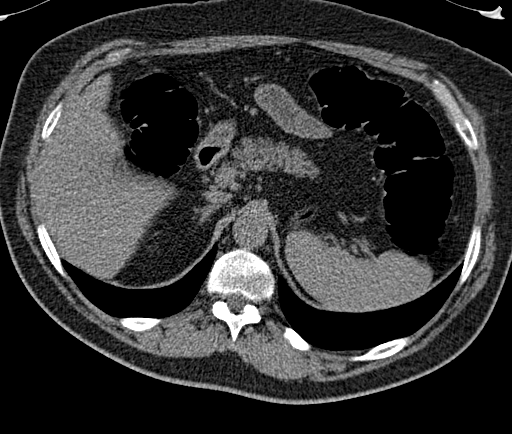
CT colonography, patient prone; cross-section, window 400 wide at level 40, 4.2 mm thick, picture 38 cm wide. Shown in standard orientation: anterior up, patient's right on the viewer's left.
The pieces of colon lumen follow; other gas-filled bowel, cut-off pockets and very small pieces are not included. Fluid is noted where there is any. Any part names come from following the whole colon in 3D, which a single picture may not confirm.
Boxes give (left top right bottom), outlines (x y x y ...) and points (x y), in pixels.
Level: about 17 cm above the top of the iliac crests. Colon lumen: 2 pieces.
| Part | Side | Place | Width |
| --- | --- | --- | --- |
| transverse colon running into the right colic (hepatic) flexure | on the patient's right | (123 77 197 174) | 3.3 cm |
| stretch from the descending colon to the transverse colon | on the patient's left | outline (349 67 369 83 398 88 404 100 391 114 411 102 440 137 441 153 407 157 410 162 444 157 451 167 449 205 426 251 404 247 389 229 400 227 388 219 387 179 410 170 388 172 376 160 381 153 396 158 408 146 398 145 397 137 380 141 380 130 366 129 371 119 347 128 345 121 333 125 323 116 330 105 321 103 312 79 333 68 340 75) | 4.5 cm |